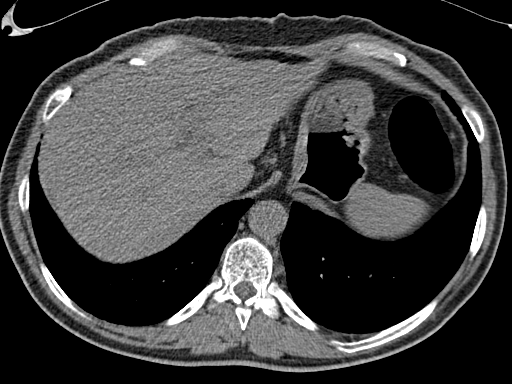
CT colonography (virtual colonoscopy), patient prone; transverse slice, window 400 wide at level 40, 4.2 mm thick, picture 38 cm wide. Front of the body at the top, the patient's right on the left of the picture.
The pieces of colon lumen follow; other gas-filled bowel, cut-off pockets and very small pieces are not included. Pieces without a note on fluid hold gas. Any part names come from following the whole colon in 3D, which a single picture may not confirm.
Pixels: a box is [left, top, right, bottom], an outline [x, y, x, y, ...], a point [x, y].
The slice lies about 18 cm above the top of the iliac crests. One piece of colon lumen.
1. Splenic flexure running into the transverse colon, on the patient's left: [390, 99, 450, 189]; 3.7 cm wide.